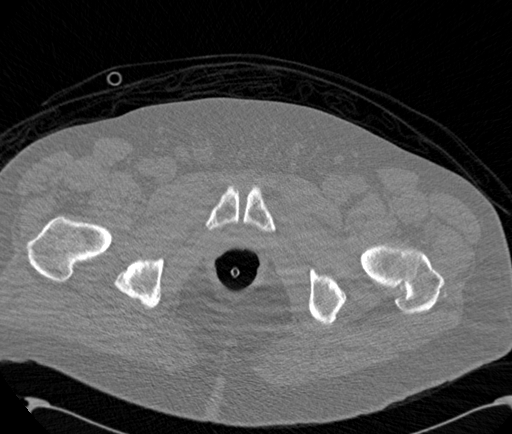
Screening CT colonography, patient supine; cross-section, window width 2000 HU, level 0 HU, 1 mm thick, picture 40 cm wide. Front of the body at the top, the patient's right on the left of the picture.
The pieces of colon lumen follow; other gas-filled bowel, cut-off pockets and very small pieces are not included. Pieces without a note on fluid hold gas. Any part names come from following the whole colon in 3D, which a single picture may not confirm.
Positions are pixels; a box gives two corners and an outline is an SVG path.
Level: about 19 cm below the iliac crests. Colon lumen: one piece.
1. Rectum: x1=216 y1=250 x2=258 y2=288; 2.8 cm wide.